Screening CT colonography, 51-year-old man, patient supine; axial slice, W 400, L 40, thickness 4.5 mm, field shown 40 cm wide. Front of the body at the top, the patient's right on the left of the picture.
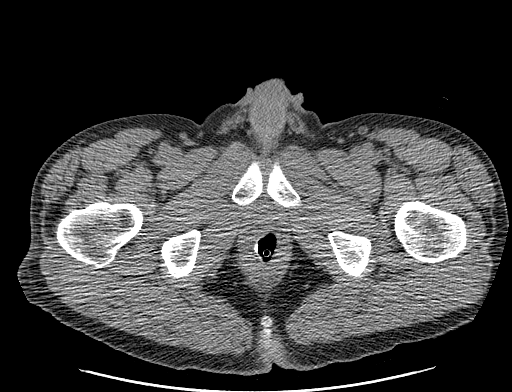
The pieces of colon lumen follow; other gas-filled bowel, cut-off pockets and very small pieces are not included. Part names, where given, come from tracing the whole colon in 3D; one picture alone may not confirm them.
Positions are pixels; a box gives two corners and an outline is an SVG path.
Height: about 19 cm below the iliac crests. One piece of colon lumen.
1. Rectum, near the midline: x1=259 y1=235 x2=274 y2=252; 0.8 cm wide; gas, with bright residue at its wall.